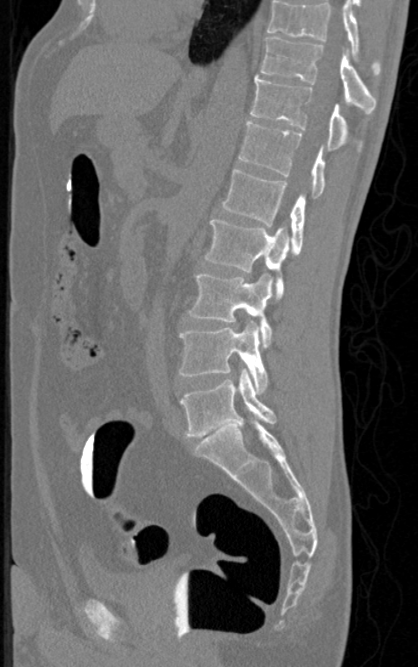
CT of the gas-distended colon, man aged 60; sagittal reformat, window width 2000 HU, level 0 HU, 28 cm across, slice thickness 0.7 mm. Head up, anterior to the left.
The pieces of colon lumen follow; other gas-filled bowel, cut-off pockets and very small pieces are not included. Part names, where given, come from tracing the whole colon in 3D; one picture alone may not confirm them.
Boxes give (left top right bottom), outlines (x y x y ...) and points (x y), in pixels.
Position: prone (lying on the front), as the fluid layers on the front side.
The plane lies in the midline. Colon lumen: 4 pieces.
| Part | Place | Width | Content |
| --- | --- | --- | --- |
| transverse colon | (67 154 99 246) | 2.0 cm | fluid fills about 5%, tagged bright, near 910 HU, up to 4 mm deep, fluid at (67 177 72 195) |
| sigmoid colon | (81 422 133 497) | 2.5 cm | fluid fills about 25%, tagged bright, near 1330 HU, up to 10 mm deep, fluid at (81 434 95 496) |
| sigmoid colon | (134 526 167 563) | 2.0 cm | gas only |
| rectum | outline (211 494 221 494 238 508 256 515 277 543 276 596 267 603 246 595 264 616 261 625 249 632 177 627 174 622 175 590 185 572 209 571 226 581 218 561 244 564 248 560 246 555 233 555 218 548 214 531 201 535 197 529 198 507) | 3.7 cm | fluid fills about 10%, tagged bright, near 820 HU, up to 12 mm deep, fluid at (174 572 191 627) |